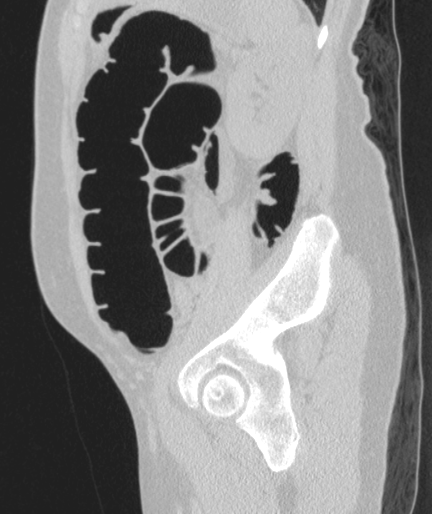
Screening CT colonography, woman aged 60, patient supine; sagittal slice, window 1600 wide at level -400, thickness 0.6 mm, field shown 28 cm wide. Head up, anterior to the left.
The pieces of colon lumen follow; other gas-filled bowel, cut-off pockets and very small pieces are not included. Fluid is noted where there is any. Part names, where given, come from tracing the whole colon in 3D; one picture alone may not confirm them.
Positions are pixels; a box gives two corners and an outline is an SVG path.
The plane lies 7 cm left of the midline. 7 separate pieces of colon lumen.
| Part | Place | Width |
| --- | --- | --- |
| splenic flexure running into the transverse colon | outline M151 11L203 32L213 68L188 64L176 74L165 44L158 67L165 83L142 107L137 135L129 138L147 165L138 179L148 188L150 246L166 287L164 313L171 319L163 345L140 347L101 317L100 309L109 304L95 300L92 276L106 272L90 266L88 250L102 243L88 239L84 223L101 208L81 204L83 178L97 168L80 165L85 138L77 114L89 101L85 94L92 77L99 70L107 74V64L116 63L110 47L123 26Z | 3.9 cm |
| sigmoid colon | x1=143 y1=84 x2=220 y2=169 | 3.4 cm |
| sigmoid colon | x1=152 y1=195 x2=182 y2=219 | 1.4 cm |
| sigmoid colon | x1=155 y1=176 x2=179 y2=191 | 0.9 cm |
| sigmoid-descending junction | outline M174 221H180L177 227L179 230H182L181 234L163 249H161V245L167 239L168 235L164 234L157 237V228Z | 0.9 cm |
| sigmoid-descending junction | x1=164 y1=240 x2=193 y2=275 | 1.6 cm |
| descending colon | outline M285 152L291 157L290 164L297 166V190L289 222L283 229L278 224L273 225L279 234L271 237L273 241L270 245L267 233L258 219V207L277 204L278 201L271 195V190L261 186L263 182L275 176L276 172L262 171L275 157Z | 1.8 cm |